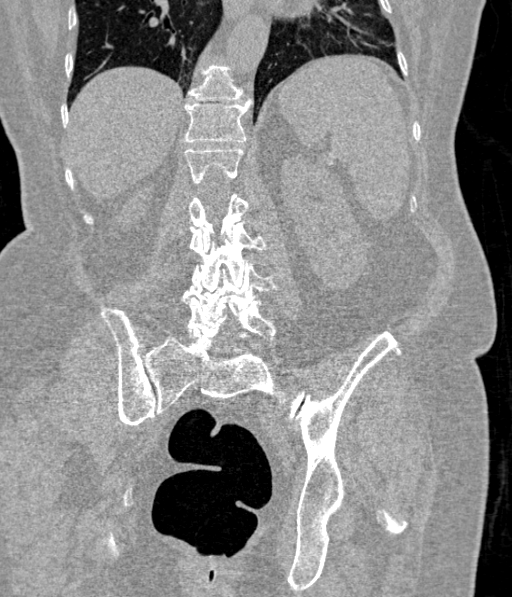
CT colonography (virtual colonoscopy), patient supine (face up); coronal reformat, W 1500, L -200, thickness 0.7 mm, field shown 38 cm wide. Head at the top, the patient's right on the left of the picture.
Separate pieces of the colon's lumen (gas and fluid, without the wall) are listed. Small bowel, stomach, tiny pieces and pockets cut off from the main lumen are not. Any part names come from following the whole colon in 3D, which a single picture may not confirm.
Positions are pixels; a box gives two corners and an outline is an SVG path.
One piece of colon lumen.
1. Colon: x1=152 y1=409 x2=271 y2=556; 5.3 cm wide; no fluid.